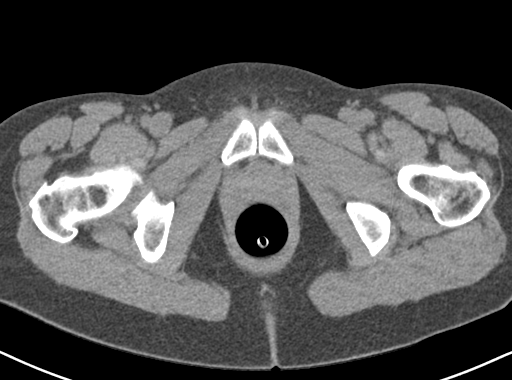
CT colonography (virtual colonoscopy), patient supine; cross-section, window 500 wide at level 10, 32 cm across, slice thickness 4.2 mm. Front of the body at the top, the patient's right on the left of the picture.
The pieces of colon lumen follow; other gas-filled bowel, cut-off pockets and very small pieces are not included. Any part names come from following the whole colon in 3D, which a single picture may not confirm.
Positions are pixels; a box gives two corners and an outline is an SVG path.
Height: about 16 cm below the iliac crests. Colon lumen: one piece.
1. Rectum, near the midline: x1=237 y1=208 x2=285 y2=251; 1.6 cm wide; filled with gas.